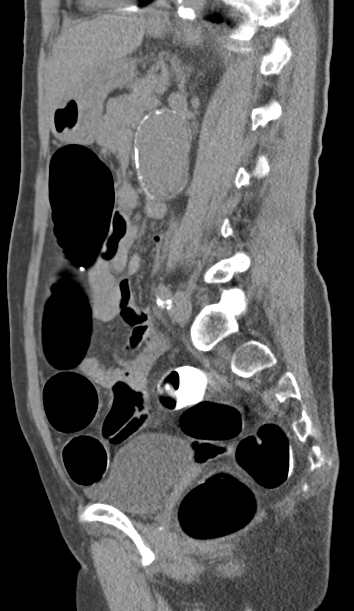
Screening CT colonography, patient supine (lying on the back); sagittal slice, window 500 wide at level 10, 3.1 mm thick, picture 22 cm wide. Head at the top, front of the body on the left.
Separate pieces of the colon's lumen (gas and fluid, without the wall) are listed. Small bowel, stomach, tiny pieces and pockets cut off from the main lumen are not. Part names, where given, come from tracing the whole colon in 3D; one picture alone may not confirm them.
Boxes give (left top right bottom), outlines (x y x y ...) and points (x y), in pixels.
The plane lies 3 cm left of the midline. Colon lumen: 8 pieces.
1. Transverse colon: (43 286 89 368); 2.8 cm wide; gas only.
2. Sigmoid colon: (44 374 96 431); 3.2 cm wide; no fluid.
3. Transverse colon: (50 146 113 263); 3.9 cm wide; no fluid.
4. Sigmoid colon: (64 437 108 484); 2.5 cm wide; filled with gas.
5. Sigmoid colon: (171 370 204 388); 1.2 cm wide; 90% of it is fluid, tagged (1500 HU), up to 18 mm deep, fluid at (176 370 204 388).
6. Rectum: (180 476 253 537); 3.3 cm wide; gas only.
7. Sigmoid colon: (181 402 240 437); 2.1 cm wide; filled with gas.
8. Rectosigmoid region: (237 425 292 486); 2.5 cm wide; 5% of it is fluid, tagged bright, near 340 HU, up to 4 mm deep, fluid at (287 443 292 473).